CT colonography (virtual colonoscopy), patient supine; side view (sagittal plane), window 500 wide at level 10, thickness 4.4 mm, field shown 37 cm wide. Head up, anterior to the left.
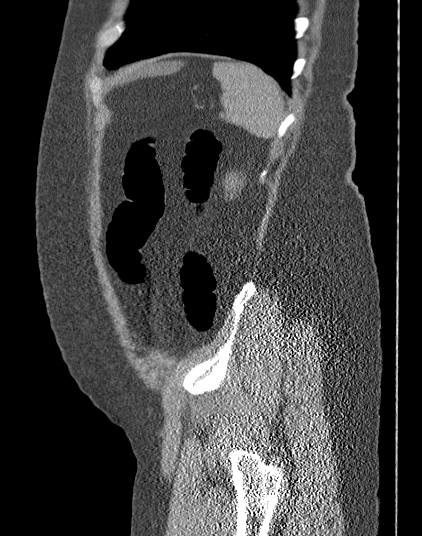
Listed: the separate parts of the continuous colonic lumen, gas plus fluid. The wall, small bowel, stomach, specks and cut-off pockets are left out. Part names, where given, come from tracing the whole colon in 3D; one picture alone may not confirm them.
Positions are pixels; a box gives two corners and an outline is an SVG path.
The plane lies 11 cm left of the midline. The open lumen of the colon shows in 3 places.
Transverse colon near the splenic flexure at outline M138 144L152 151L148 157L154 160L159 173L162 212L143 243L134 249L139 259L133 265L142 268L140 277L131 280L112 263L108 231L120 205L136 203L126 193L124 176L127 159Z: 3.3 cm wide, gas only. Descending colon near the sigmoid colon at x1=182 y1=256 x2=214 y2=327: 2.5 cm wide, filled with gas. Descending colon near the splenic flexure at outline M199 131L206 133L220 146L219 151L215 154L217 158L211 171L210 183L205 189L203 198L194 201L188 192L196 189L186 186L185 177L188 174L183 168V160L189 156L187 152L188 144L195 141V138L191 137Z: 2.4 cm wide, filled with gas.